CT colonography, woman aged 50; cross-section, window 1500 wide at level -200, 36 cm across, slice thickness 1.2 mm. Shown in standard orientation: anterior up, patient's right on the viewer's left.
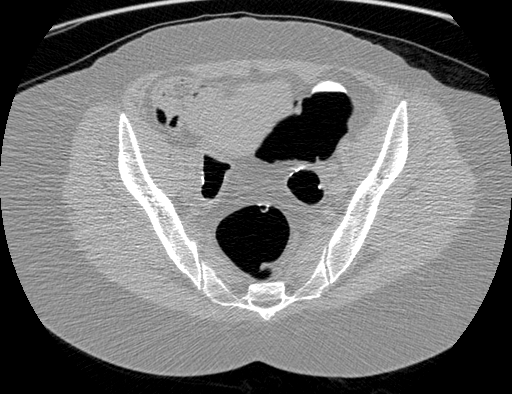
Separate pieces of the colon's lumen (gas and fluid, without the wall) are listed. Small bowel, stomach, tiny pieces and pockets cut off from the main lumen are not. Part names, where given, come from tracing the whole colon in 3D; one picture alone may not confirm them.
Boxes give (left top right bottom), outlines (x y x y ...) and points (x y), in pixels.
The fluid lies against the anterior wall of the bowel, so the patient is prone.
Height: about 7 cm below the iliac crests. 4 separate pieces of colon lumen.
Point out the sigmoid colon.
On the patient's right, outline (204 156 211 158 214 160 212 161 213 162 227 164 229 166 229 168 222 170 224 171 222 174 223 176 221 177 222 181 216 193 211 196 213 197 205 197 202 193 202 190 205 189 202 187 203 185 205 182 210 181 205 180 205 173 207 172 204 171 204 161 207 160), 1.1 cm wide, gas, with bright residue at its wall.
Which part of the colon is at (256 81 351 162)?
Transverse colon, 3.3 cm wide, 5% of it is fluid, tagged bright, near 920 HU, up to 10 mm deep, fluid at (312 81 345 94).
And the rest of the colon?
Rectosigmoid region, near the midline, (216 205 288 278), 3.9 cm wide, gas only.
Sigmoid-descending junction, on the patient's left, (288 167 322 203), 1.8 cm wide, gas-filled; some tagged residue lies along the wall.
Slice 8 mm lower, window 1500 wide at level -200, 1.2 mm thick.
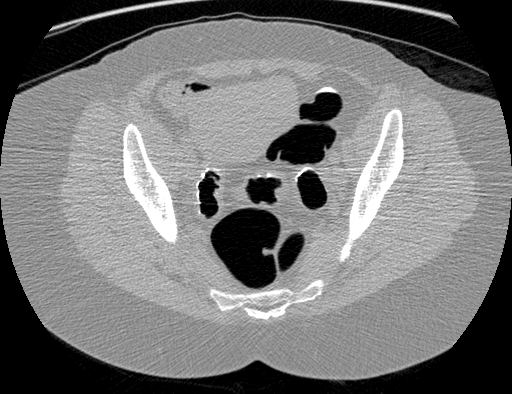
7 separate pieces of colon lumen.
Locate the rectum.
Outline (295 235 301 235 302 245 292 262 289 265 287 265 286 268 282 269 279 262 279 252 284 243 291 236), 1.2 cm wide, gas only.
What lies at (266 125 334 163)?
Transverse colon, 2.6 cm wide, gas only.
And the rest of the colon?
Sigmoid colon, on the patient's right, outline (206 174 208 174 208 176 206 177 211 178 213 183 216 186 218 186 214 187 211 192 216 202 215 204 217 208 212 215 208 216 201 211 200 205 203 202 200 200 201 199 199 188 200 182 204 182 205 181 203 180 207 179 205 177), 1.0 cm wide, gas, with bright residue at its wall.
Rectosigmoid region, near the midline, (211 209 279 287), 3.5 cm wide, no fluid.
Sigmoid colon, near the midline, (247 174 279 202), 1.4 cm wide, 10% of it is fluid, contrast-tagged, about 300 HU, up to 4 mm deep, fluid at (257 174 276 179).
Sigmoid colon near the descending colon, on the patient's left, (298 168 326 208), 1.6 cm wide, about 5% fluid, contrast-tagged, about 850 HU, fluid at (298 168 307 176).
Transverse colon, on the patient's left, (300 87 340 120), 1.8 cm wide, about 10% fluid, tagged (770 HU), up to 5 mm deep, fluid at (318 87 336 93).
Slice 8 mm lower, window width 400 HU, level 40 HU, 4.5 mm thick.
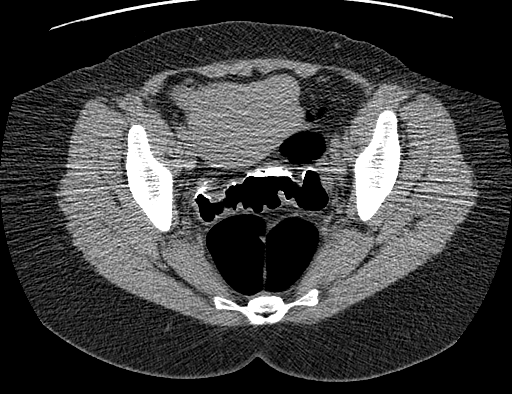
5 separate pieces of colon lumen.
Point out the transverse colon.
On the patient's left, (283 135 322 161), 1.7 cm wide, gas only.
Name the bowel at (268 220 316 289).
Rectum, 3.1 cm wide, filled with gas.
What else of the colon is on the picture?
Sigmoid colon, on the patient's right, (197 195 219 220), 0.9 cm wide, gas, with bright residue at its wall.
Rectosigmoid region, near the midline, (207 216 261 293), 3.3 cm wide, gas-filled, no fluid.
Sigmoid colon, near the midline, outline (275 168 289 173 290 183 300 195 306 172 310 172 311 169 326 195 324 205 316 209 303 207 298 204 293 194 287 198 282 188 276 190 275 196 279 204 274 207 263 202 261 209 255 210 251 205 244 206 244 202 238 200 234 208 226 201 229 189 241 186 249 174), 2.2 cm wide, fluid fills about 10%, tagged (1380 HU), up to 8 mm deep, fluid at (249 168 289 178).